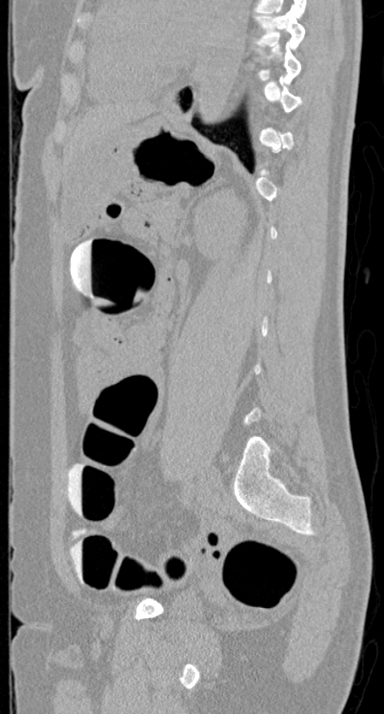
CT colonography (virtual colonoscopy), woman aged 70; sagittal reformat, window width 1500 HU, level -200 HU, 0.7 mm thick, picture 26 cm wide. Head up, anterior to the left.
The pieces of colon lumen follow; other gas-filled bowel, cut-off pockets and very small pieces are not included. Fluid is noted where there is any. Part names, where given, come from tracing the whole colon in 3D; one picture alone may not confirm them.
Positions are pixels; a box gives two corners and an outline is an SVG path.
The fluid lies against the anterior wall of the bowel, so the patient is prone.
The plane lies 3 cm left of the midline. Colon lumen: 8 pieces.
Sigmoid colon at x1=68 y1=466 x2=113 y2=520: 2.9 cm wide, about 30% fluid, tagged (420 HU), up to 12 mm deep, fluid at x1=68 y1=466 x2=85 y2=517. Transverse colon at x1=70 y1=240 x2=154 y2=313: 3.8 cm wide, about 25% fluid, contrast-tagged, about 470 HU, up to 17 mm deep, fluid at x1=70 y1=240 x2=95 y2=298. Sigmoid colon at x1=71 y1=536 x2=116 y2=588: 2.7 cm wide, about 25% fluid, contrast-tagged, about 380 HU, up to 9 mm deep, fluid at x1=71 y1=537 x2=84 y2=581. Sigmoid colon at outline M90 424L97 426L99 429L130 439L133 446L126 457L117 464L108 465L80 451L84 446V438Z: 2.1 cm wide. Sigmoid colon at x1=94 y1=376 x2=157 y2=435: 3.1 cm wide. Sigmoid colon at outline M125 557L136 562L146 573L154 572L160 579L161 583L159 585L142 584L140 587L132 589L120 588L116 584V579Z: 1.7 cm wide. Sigmoid colon at x1=167 y1=557 x2=184 y2=578: 1.1 cm wide. Rectum near the sigmoid colon at x1=223 y1=542 x2=295 y2=607: 4.0 cm wide.